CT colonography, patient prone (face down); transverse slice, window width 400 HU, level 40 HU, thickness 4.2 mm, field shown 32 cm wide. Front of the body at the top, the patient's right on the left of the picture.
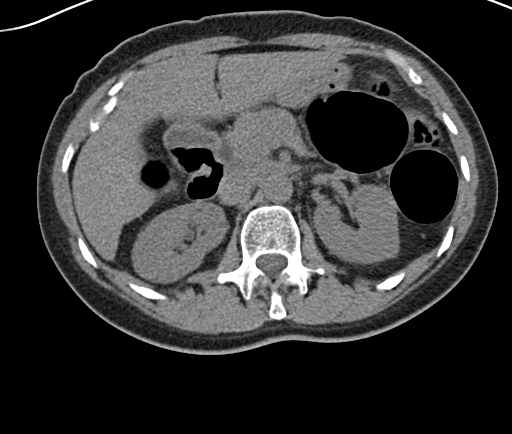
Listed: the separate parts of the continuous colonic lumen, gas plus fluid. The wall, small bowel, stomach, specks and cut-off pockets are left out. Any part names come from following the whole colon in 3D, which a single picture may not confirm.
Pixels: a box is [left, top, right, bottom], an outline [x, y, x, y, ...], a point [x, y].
The slice lies about 11 cm above the top of the iliac crests. 2 separate pieces of colon lumen.
1. Transverse colon, on the patient's left: [316, 93, 406, 171]; 4.6 cm wide; gas only.
2. Descending colon, on the patient's left: [392, 151, 456, 220]; 3.9 cm wide; gas only.